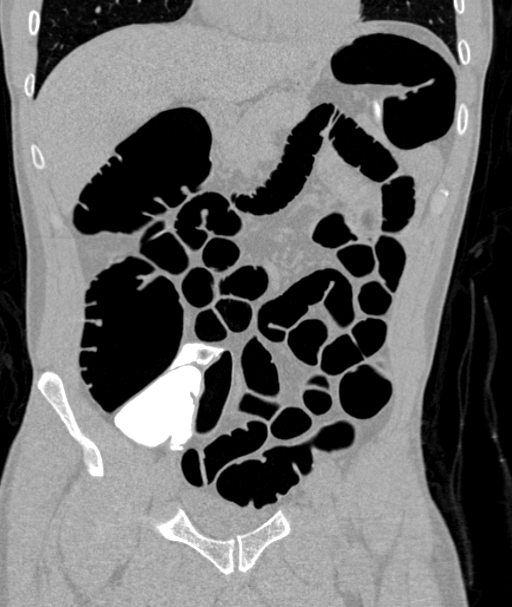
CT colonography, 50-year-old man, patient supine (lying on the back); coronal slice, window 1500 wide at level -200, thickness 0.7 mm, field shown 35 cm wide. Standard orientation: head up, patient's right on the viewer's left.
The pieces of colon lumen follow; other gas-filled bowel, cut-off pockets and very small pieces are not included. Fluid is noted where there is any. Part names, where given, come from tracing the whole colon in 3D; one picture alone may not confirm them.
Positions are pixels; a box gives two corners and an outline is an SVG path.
Colon lumen: 7 pieces.
| Part | Side | Place | Width | Content |
| --- | --- | --- | --- | --- |
| hepatic flexure running into the ascending colon | on the patient's right | outline M180 107L199 113L210 132V166L196 190L182 184L179 190L185 197L172 207L160 196H153L152 200L165 209L153 214L141 210L150 219L131 232L100 229L84 233L77 228L75 208L79 204L89 210L80 200L82 191L93 182V177L103 174L104 165L111 166L110 158L123 160L117 146L159 113Z | 5.0 cm | gas |
| cecum near the ascending colon | on the patient's right | x1=80 y1=256 x2=182 y2=411 | 5.3 cm | gas-filled; some tagged residue lies along the wall |
| cecum | on the patient's right | outline M177 367H195L200 373L198 392L190 394V435L178 445L180 448L173 449L170 439L148 445L125 434L115 422L118 413L152 385L171 376Z | 3.7 cm | filled with fluid, tagged bright, near 1040 HU |
| transverse colon | on the patient's right | outline M158 222L162 224V228L158 230L159 235L169 233L183 249L187 261L186 266L180 272L172 273L162 268L140 251L142 247L141 240L147 230Z | 2.0 cm | almost all gas |
| sigmoid colon | near the midline | outline M339 422L351 426V442L329 450L311 443L309 470L303 474L292 461L291 468L298 480L284 494L276 491L275 501L257 508L251 497L241 506L219 493L218 478L229 466L247 461L265 463L264 452L278 446L292 448L311 443L324 427Z | 2.5 cm | gas |
| splenic flexure running into the transverse colon | on the patient's left | outline M378 33L413 40L437 53L450 68L454 78L453 116L443 135L416 147L400 148L384 129V100H404L408 97L406 93L432 85L434 77L404 85L346 83L334 75L331 61L335 54L358 38Z | 3.4 cm | gas |
| sigmoid-descending junction | on the patient's left | x1=340 y1=365 x2=391 y2=418 | 3.1 cm | gas |